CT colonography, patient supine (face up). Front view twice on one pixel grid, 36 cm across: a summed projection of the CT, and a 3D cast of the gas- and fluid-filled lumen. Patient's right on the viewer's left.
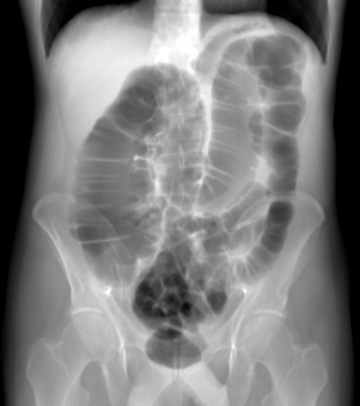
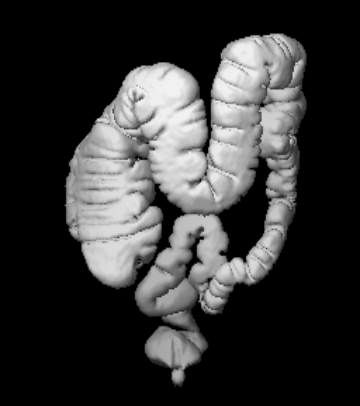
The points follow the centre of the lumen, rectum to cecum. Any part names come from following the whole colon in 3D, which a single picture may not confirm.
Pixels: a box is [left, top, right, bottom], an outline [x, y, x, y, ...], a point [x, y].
Rectum: [181, 377], [175, 353], [182, 342], [192, 329].
Rectosigmoid region: [192, 329], [180, 298], [157, 304].
Sigmoid colon: [157, 304], [158, 282], [178, 255], [193, 224], [212, 246], [199, 275], [212, 299], [221, 297], [236, 275], [266, 257], [275, 244].
Junction of the sigmoid and descending colon: [275, 244], [282, 216], [282, 199], [281, 186].
Descending colon: [281, 186], [284, 154], [268, 134], [284, 115], [281, 81], [283, 73].
Left colic (splenic) flexure: [283, 73], [271, 56], [263, 53].
Transverse colon: [263, 53], [239, 71], [233, 108], [236, 146], [228, 183], [196, 199], [175, 167], [180, 129], [173, 111].
Hepatic flexure: [173, 111], [154, 90], [136, 116].
Ascending colon: [136, 116], [116, 146], [113, 177].
Cecum-ascending junction: [113, 177], [114, 215].
Cecum: [114, 215], [120, 250], [114, 256].
Length along the centre, lowest rectum to cecum: 144 cm. Gas 1,850 mL, fluid 150 mL. Most fluid lies in the cecum-ascending junction (60 mL). Widest in the ascending colon, 4.8 cm. The splenic flexure is 14 cm and the hepatic flexure 10 cm above the top of the iliac crests.